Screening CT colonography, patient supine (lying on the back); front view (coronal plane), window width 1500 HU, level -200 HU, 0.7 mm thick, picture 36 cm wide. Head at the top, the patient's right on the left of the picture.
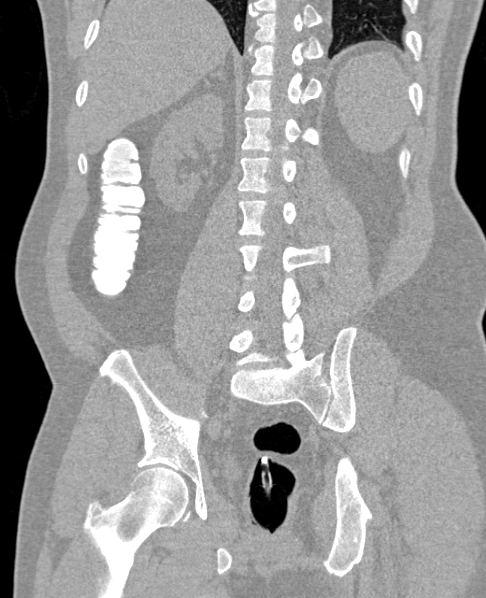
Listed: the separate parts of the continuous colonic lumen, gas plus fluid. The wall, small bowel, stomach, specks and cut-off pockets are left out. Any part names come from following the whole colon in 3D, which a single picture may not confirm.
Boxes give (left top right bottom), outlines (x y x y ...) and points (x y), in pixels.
Colon lumen: 3 pieces.
Stretch from the right colic (hepatic) flexure to the cecum-ascending junction, on the patient's right, at (93 139 143 296): 3.0 cm wide, fluid-filled, almost no gas, tagged (850 HU). Rectum at outline (259 459 262 469 260 471 261 484 258 485 263 488 266 497 270 497 271 489 276 484 273 483 269 469 269 459 273 464 274 462 288 470 294 479 291 491 286 496 284 517 272 531 258 522 251 506 251 483): 2.2 cm wide, gas-filled; some tagged residue lies along the wall. Rectum at (254 423 299 453): 2.1 cm wide, gas only.